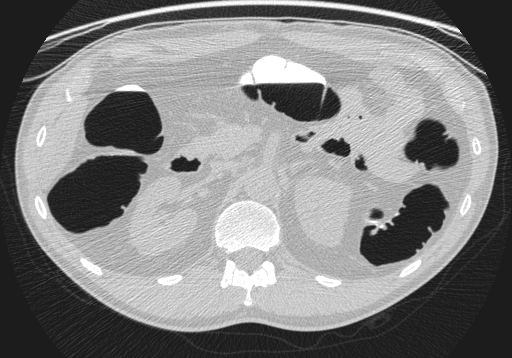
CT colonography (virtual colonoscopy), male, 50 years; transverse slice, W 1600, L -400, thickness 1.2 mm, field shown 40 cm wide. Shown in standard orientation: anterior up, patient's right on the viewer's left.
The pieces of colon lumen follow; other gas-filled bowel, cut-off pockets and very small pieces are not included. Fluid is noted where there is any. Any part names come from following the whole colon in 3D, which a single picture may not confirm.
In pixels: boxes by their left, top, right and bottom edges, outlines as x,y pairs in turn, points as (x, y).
The fluid lies against the anterior wall of the bowel, so the patient is prone (lying on the front).
The slice lies about 12 cm above the iliac crests. 5 separate pieces of colon lumen.
| Part | Side | Place | Width | Content |
| --- | --- | --- | --- | --- |
| right colic (hepatic) flexure | on the patient's right | (l=48, t=156, r=146, b=232) | 4.7 cm | gas |
| transverse colon | on the patient's right | (l=85, t=85, r=162, b=153) | 4.6 cm | fluid fills about 5%, contrast-tagged, about 650 HU, up to 6 mm deep, fluid at (l=115, t=85, r=144, b=92) |
| transverse colon | on the patient's left | outline (266,56,280,57,319,74,325,82,319,108,329,88,338,99,337,111,321,119,299,120,276,109,275,101,265,101,258,87,257,97,250,97,240,80) | 3.8 cm | 45% of it is fluid, tagged (690 HU), up to 25 mm deep, fluid at (l=240, t=56, r=325, b=87) |
| descending colon | on the patient's left | outline (424,185,437,188,447,203,442,209,444,217,440,227,433,230,428,225,429,237,409,257,377,265,370,262,360,249,364,229,374,226,368,231,373,236,380,229,387,230,387,223,393,226,392,219,401,213,401,208,406,207,404,198) | 2.9 cm | gas |
| transverse colon near the left colic (splenic) flexure | on the patient's left | outline (428,120,442,125,444,130,441,135,446,136,443,139,445,142,450,139,454,140,457,147,457,159,450,164,452,165,440,165,435,162,428,169,425,162,419,161,417,158,412,160,407,156,405,149,407,144,416,138,416,130,419,124) | 2.5 cm | gas |